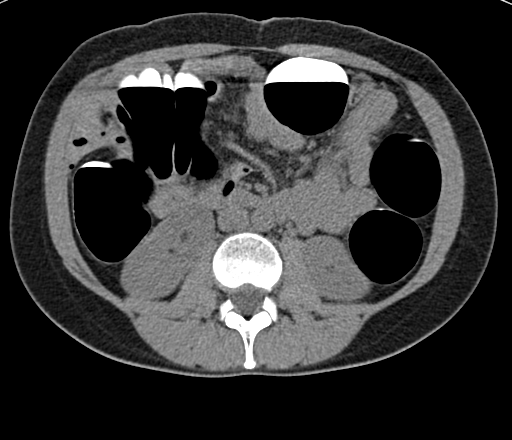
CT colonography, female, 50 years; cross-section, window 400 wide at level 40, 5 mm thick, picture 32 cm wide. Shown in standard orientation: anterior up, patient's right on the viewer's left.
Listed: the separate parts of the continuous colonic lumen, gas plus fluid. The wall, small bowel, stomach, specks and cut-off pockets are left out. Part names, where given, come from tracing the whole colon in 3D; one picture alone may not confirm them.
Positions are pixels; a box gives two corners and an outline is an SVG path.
Position: prone (lying on the front), as the fluid layers on the front side.
Level: about 6 cm above the iliac crests. 7 separate pieces of colon lumen.
1. Ascending colon near the right colic (hepatic) flexure, on the patient's right: x1=75 y1=161 x2=148 y2=260; 3.8 cm wide; a little fluid, contrast-tagged, about 700 HU, up to 6 mm deep, fluid at x1=81 y1=161 x2=109 y2=169.
2. Right colic (hepatic) flexure running into the ascending colon, on the patient's right: x1=117 y1=165 x2=145 y2=193; 0.7 cm wide; gas-filled, no fluid.
3. Cecum near the ascending colon, on the patient's right: outline M148 70L171 78L190 76L202 87L201 111L187 128L190 150L186 168L182 171L177 168L174 133L168 152L170 171L162 176L140 149L143 137L121 96L120 86L126 79L138 78Z; 3.7 cm wide; 20% of it is fluid, contrast-tagged, about 510 HU, up to 13 mm deep, fluid at x1=120 y1=70 x2=202 y2=90.
4. Cecum, on the patient's right: x1=194 y1=149 x2=207 y2=170; 0.8 cm wide; gas-filled, no fluid.
5. Transverse colon, on the patient's left: x1=265 y1=57 x2=347 y2=132; 4.5 cm wide; about 35% fluid, contrast-tagged, about 580 HU, up to 19 mm deep, fluid at x1=266 y1=57 x2=347 y2=86.
6. Descending colon, on the patient's left: x1=350 y1=212 x2=420 y2=282; 4.0 cm wide; gas-filled, no fluid.
7. Transverse colon, on the patient's left: x1=374 y1=143 x2=439 y2=215; 3.9 cm wide; gas only.